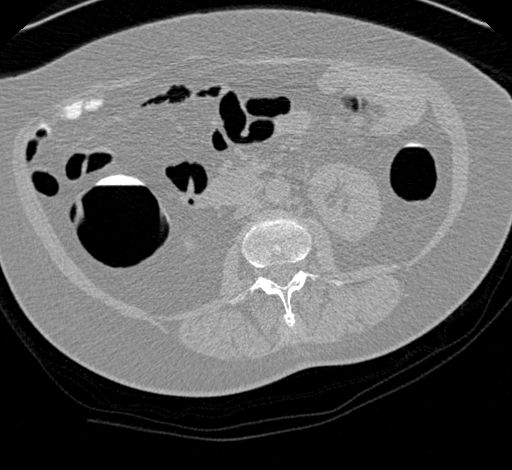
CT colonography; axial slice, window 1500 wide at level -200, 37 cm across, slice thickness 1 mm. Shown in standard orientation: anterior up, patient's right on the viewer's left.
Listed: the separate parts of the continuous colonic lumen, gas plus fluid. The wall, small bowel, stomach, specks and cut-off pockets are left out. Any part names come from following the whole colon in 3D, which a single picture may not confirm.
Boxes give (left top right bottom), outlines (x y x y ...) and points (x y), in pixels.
The fluid lies against the anterior wall of the bowel, so the patient is prone (lying on the front).
Level: about 7 cm above the iliac crests. The open lumen of the colon shows in 2 places.
1. Colon, on the patient's right: (78 175 167 266); 5.5 cm wide; fluid fills about 5%, contrast-tagged, about 940 HU, up to 9 mm deep, fluid at (97 175 142 186).
2. Colon, on the patient's left: (391 143 435 199); 3.2 cm wide; under 5% fluid, tagged (480 HU), up to 4 mm deep, fluid at (407 143 420 147).